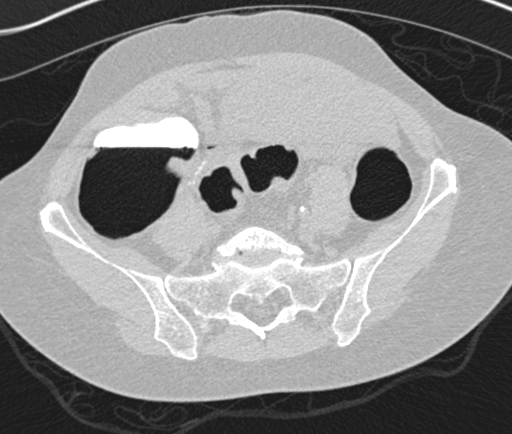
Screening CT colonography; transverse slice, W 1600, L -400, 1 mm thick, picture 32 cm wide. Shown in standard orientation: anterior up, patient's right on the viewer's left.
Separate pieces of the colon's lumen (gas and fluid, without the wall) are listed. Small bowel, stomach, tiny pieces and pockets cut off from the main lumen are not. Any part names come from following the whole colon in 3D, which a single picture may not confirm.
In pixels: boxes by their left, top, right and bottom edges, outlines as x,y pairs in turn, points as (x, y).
The fluid lies against the front wall of the bowel, so the patient is prone (lying on the front).
The slice lies about 3 cm below the iliac crests. Colon lumen: 4 pieces.
1. Cecum near the ascending colon, on the patient's right: (l=79, t=117, r=195, b=238); 5.5 cm wide; about 25% fluid, tagged bright, near 910 HU, up to 21 mm deep, fluid at (l=95, t=117, r=195, b=150).
2. Sigmoid colon, near the midline: outline (222,167,228,170,231,178,241,189,232,186,230,194,235,204,232,207,215,211,210,208,203,198,200,185,205,177,211,176,215,170); 1.8 cm wide; gas only.
3. Sigmoid colon, near the midline: outline (270,146,282,146,288,152,293,151,297,159,296,165,287,178,281,175,273,175,264,189,253,190,242,166,242,158,247,155,254,160,259,149); 1.9 cm wide; filled with gas.
4. Junction of the sigmoid and descending colon, on the patient's left: (l=350, t=149, r=410, b=219); 3.4 cm wide; filled with gas.